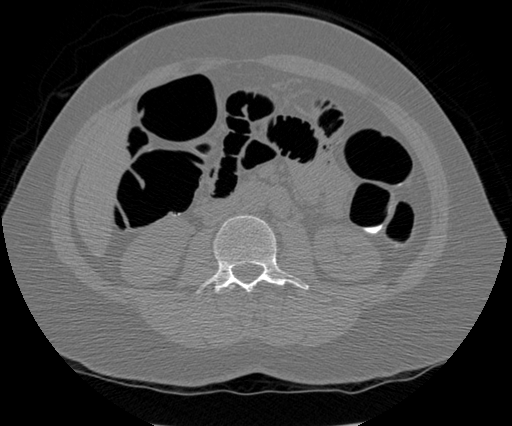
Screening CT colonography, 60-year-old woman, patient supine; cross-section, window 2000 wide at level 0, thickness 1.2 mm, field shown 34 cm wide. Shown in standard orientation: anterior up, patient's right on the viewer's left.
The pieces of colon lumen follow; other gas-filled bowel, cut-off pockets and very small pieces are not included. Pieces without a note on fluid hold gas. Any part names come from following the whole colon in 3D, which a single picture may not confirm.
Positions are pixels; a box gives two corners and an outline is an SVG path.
Height: about 5 cm above the top of the iliac crests. 6 separate pieces of colon lumen.
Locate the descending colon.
On the patient's left, x1=350 y1=183 x2=389 y2=225, 2.2 cm wide, gas, with bright residue at its wall; on the patient's left, x1=387 y1=202 x2=413 y2=240, 1.5 cm wide.
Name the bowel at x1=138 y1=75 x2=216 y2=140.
Transverse colon near the hepatic flexure, 4.1 cm wide.
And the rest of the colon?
Ascending colon, on the patient's right, x1=115 y1=208 x2=125 y2=228, 0.5 cm wide.
Hepatic flexure running into the ascending colon, on the patient's right, x1=117 y1=150 x2=202 y2=226, 3.5 cm wide.
Transverse colon, on the patient's left, x1=345 y1=130 x2=411 y2=183, 3.0 cm wide.